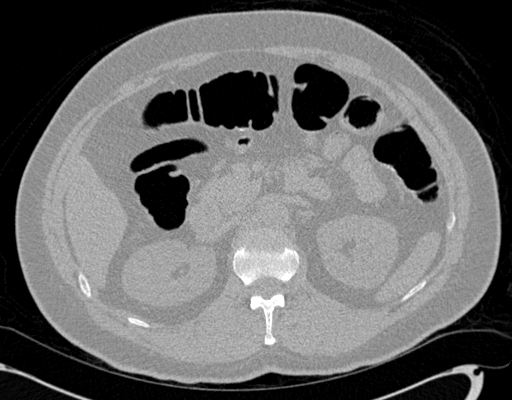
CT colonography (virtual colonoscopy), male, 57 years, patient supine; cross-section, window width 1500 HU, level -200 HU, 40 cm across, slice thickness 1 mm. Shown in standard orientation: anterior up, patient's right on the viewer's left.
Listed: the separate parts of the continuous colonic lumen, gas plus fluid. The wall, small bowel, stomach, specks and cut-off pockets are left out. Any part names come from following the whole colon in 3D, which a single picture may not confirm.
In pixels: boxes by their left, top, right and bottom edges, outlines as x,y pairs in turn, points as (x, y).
Level: about 12 cm above the iliac crests. The open lumen of the colon shows in 7 places.
1. Colon, on the patient's right: (l=135, t=165, r=188, b=229); 3.2 cm wide; gas only.
2. Colon, on the patient's right: (l=144, t=90, r=187, b=126); 2.3 cm wide; filled with gas.
3. Colon, on the patient's right: (l=189, t=90, r=199, b=120); 0.6 cm wide; gas only.
4. Colon, near the midline: (l=200, t=71, r=277, b=129); 4.0 cm wide; gas-filled, no fluid.
5. Colon, on the patient's left: (l=292, t=64, r=348, b=129); 3.2 cm wide; gas-filled, no fluid.
6. Colon, on the patient's left: outline (404,125,415,132,429,156,428,167,435,172,435,179,418,189,409,187,393,164,379,160,374,154,374,146,380,137,402,132,407,128); 2.9 cm wide; no fluid.
7. Colon, on the patient's left: (l=419, t=186, r=437, b=199); 0.6 cm wide; gas only.